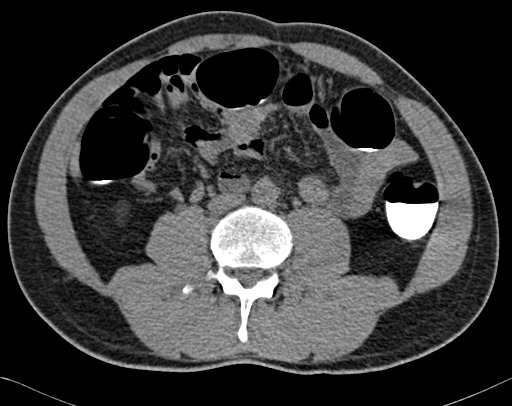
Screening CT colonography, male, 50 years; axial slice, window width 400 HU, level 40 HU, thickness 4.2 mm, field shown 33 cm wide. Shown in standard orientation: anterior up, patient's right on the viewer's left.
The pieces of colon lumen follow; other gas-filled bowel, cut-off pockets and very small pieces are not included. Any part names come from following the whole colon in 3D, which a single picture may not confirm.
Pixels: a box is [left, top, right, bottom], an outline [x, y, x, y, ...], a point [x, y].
Position: supine (lying on the back), as the fluid layers on the back side.
Height: about 4 cm above the top of the iliac crests. The open lumen of the colon shows in 4 places.
Ascending colon, on the patient's right, at [82, 108, 146, 183]: 3.6 cm wide, under 5% fluid, tagged bright, near 290 HU, up to 4 mm deep, fluid at [92, 178, 110, 183]. Transverse colon, near the midline, at [197, 49, 276, 106]: 3.2 cm wide, gas-filled, no fluid. Transverse colon, on the patient's left, at [343, 93, 392, 147]: 3.1 cm wide, gas, with bright residue at its wall. Descending colon, on the patient's left, at [387, 180, 437, 238]: 2.8 cm wide, about 70% fluid, tagged bright, near 940 HU, up to 25 mm deep, fluid at [387, 200, 437, 238].